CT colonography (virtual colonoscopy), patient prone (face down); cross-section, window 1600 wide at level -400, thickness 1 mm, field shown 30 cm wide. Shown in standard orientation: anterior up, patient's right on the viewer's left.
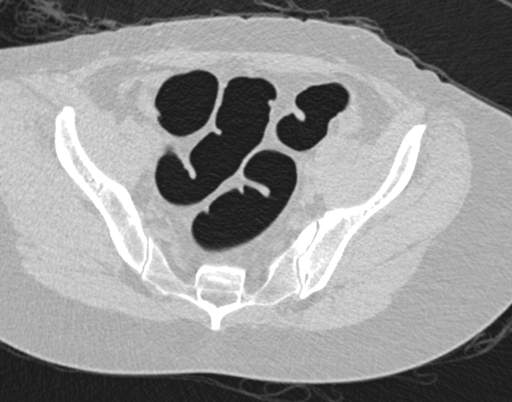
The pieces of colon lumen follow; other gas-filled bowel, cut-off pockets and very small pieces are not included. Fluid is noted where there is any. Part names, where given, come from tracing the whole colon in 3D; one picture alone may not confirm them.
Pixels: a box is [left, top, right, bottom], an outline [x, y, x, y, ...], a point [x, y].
The slice lies about 7 cm below the top of the iliac crests. The open lumen of the colon shows in 4 places.
1. Sigmoid colon, on the patient's right: [156, 71, 217, 135]; 3.1 cm wide.
2. Sigmoid colon, on the patient's right: outline [240, 77, 262, 79, 275, 92, 274, 98, 266, 102, 268, 120, 259, 142, 232, 174, 200, 200, 168, 200, 156, 180, 160, 159, 174, 155, 188, 176, 196, 178, 191, 152, 210, 133, 222, 134, 216, 124, 217, 113, 229, 82]; 2.8 cm wide.
3. Sigmoid colon near the rectum, near the midline: outline [263, 151, 285, 155, 294, 164, 295, 183, 285, 204, 252, 237, 229, 246, 205, 247, 195, 238, 193, 223, 200, 213, 209, 213, 217, 198, 235, 189, 242, 195, 244, 186, 265, 198, 270, 196, 265, 184, 244, 172, 250, 159]; 2.9 cm wide.
4. Sigmoid colon, on the patient's left: outline [328, 84, 339, 85, 348, 96, 344, 107, 326, 123, 325, 134, 305, 149, 295, 149, 284, 143, 277, 132, 279, 122, 291, 114, 300, 122, 304, 122, 306, 118, 305, 112, 296, 103, 297, 96, 312, 86]; 2.1 cm wide.